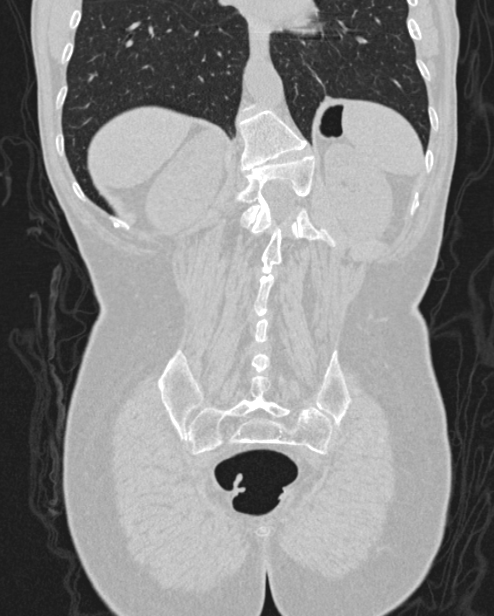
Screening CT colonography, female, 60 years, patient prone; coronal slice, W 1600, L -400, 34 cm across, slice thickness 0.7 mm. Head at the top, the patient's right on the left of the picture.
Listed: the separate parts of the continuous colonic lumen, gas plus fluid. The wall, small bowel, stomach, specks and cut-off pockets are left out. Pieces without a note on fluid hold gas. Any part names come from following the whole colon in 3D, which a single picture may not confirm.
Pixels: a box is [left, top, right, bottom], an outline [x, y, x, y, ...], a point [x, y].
The open lumen of the colon shows in one place.
Rectosigmoid region, near the midline, at [215, 450, 296, 514]: 3.0 cm wide.